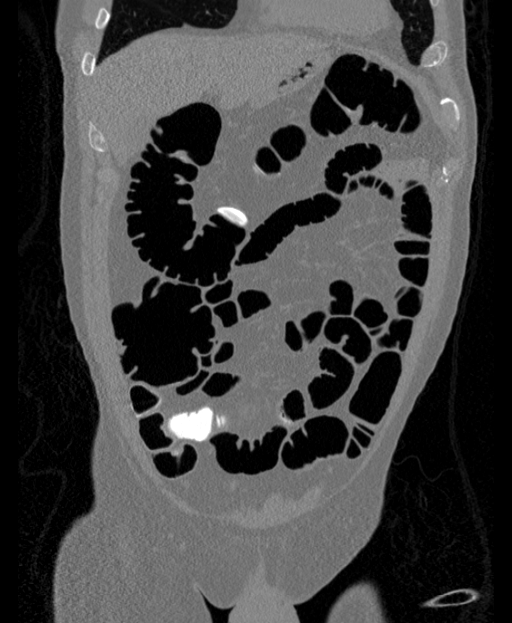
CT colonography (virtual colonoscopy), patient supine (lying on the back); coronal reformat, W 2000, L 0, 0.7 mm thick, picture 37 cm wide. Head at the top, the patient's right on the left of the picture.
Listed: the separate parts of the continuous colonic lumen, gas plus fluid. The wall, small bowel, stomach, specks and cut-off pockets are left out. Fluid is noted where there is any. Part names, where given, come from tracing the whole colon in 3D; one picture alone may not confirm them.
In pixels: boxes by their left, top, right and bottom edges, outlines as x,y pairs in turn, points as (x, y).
Colon lumen: 10 pieces.
1. Cecum, on the patient's right: (l=112, t=278, r=213, b=385); 4.9 cm wide.
2. Transverse colon running into the right colic (hepatic) flexure, on the patient's right: outline (196,103,212,107,220,127,207,163,198,164,185,149,165,154,196,169,191,180,173,174,175,184,188,184,192,191,190,198,176,200,190,205,195,222,181,248,191,249,206,224,217,227,210,218,223,217,220,207,235,204,247,220,233,224,244,236,234,245,226,276,218,279,213,271,208,285,197,277,189,283,179,273,168,276,168,265,160,270,150,257,143,260,141,247,132,242,145,232,130,236,127,220,142,211,125,208,134,201,128,198,136,190,132,182,141,181,132,177,132,167,151,166,142,156,147,145,163,153,151,134,163,133,159,119); 3.4 cm wide; a little fluid, contrast-tagged, about 920 HU, fluid at (l=218, t=204, r=246, b=226).
3. Transverse colon, near the midline: (l=257, t=147, r=279, b=171); 1.4 cm wide.
4. Transverse colon, on the patient's left: (l=271, t=126, r=304, b=160); 2.0 cm wide.
5. Sigmoid colon, on the patient's left: outline (323,415,336,418,343,423,347,436,342,450,327,453,325,456,316,456,299,467,292,468,285,465,282,451,287,442,294,447,291,435,300,430,307,438,305,423); 2.6 cm wide.
6. Transverse colon, on the patient's left: outline (323,89,325,89,332,101,349,119,350,123,339,133,334,133,327,129,327,134,324,135,316,131,311,123,313,105); 2.1 cm wide.
7. Transverse colon, on the patient's left: outline (346,55,363,58,363,71,370,64,377,65,380,71,389,71,394,88,401,80,410,89,419,119,413,130,401,131,407,113,402,115,396,130,390,131,386,129,386,122,382,126,376,120,360,123,364,111,362,103,351,108,339,101,326,85,325,78,335,61); 2.7 cm wide.
8. Sigmoid colon, on the patient's left: (l=347, t=440, r=359, b=457); 0.8 cm wide.
9. Sigmoid colon, on the patient's left: outline (385,352,398,355,400,372,383,414,377,422,371,422,350,411,350,402,375,358); 2.4 cm wide.
10. Sigmoid colon, on the patient's left: (l=353, t=428, r=369, b=446); 0.7 cm wide.